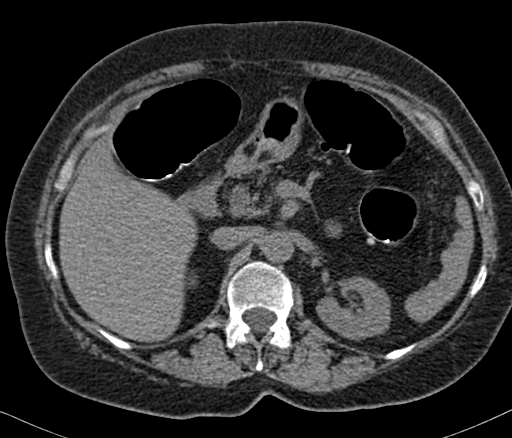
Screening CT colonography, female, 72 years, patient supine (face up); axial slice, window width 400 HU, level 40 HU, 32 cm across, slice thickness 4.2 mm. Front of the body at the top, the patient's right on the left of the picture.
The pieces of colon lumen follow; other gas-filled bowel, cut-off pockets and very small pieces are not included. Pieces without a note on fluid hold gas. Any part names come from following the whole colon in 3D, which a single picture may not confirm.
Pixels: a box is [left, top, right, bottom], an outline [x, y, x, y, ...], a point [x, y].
Height: about 11 cm above the top of the iliac crests. Colon lumen: 3 pieces.
| Part | Side | Place | Width |
| --- | --- | --- | --- |
| loop of colon | on the patient's right | outline [200, 81, 220, 84, 234, 94, 238, 106, 231, 126, 187, 161, 177, 159, 170, 172, 149, 177, 132, 171, 115, 144, 126, 119, 157, 94] | 4.4 cm |
| loop of colon | on the patient's left | outline [324, 83, 342, 85, 350, 94, 361, 93, 387, 112, 390, 121, 401, 131, 400, 146, 387, 161, 376, 167, 364, 167, 351, 156, 353, 141, 347, 140, 341, 147, 330, 145, 309, 105, 312, 90] | 3.1 cm |
| loop of colon | on the patient's left | [362, 190, 411, 239] | 2.8 cm |
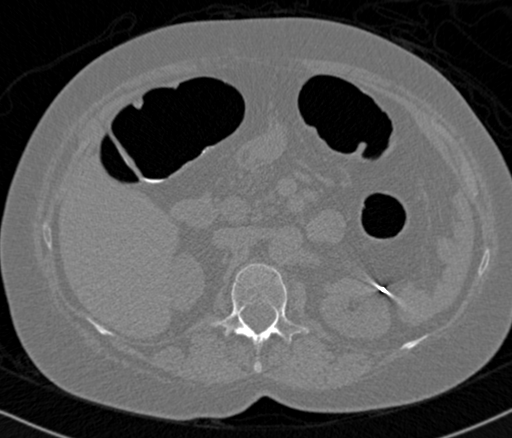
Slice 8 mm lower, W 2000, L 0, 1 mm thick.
Colon lumen: 4 pieces.
| Part | Side | Place | Width | Content |
| --- | --- | --- | --- | --- |
| loop of colon | on the patient's right | outline [106, 136, 114, 145, 120, 157, 135, 175, 137, 180, 120, 180, 109, 173, 101, 158, 102, 142] | 1.1 cm | gas |
| loop of colon | on the patient's right | outline [203, 77, 219, 80, 238, 92, 244, 108, 241, 120, 229, 134, 206, 145, 166, 176, 145, 176, 114, 134, 115, 118, 129, 105, 140, 110, 143, 97, 151, 90, 175, 90, 181, 83] | 4.6 cm | gas, with bright residue at its wall |
| loop of colon | on the patient's left | [298, 76, 391, 157] | 3.7 cm | gas |
| loop of colon | on the patient's left | [362, 194, 404, 237] | 2.5 cm | gas |
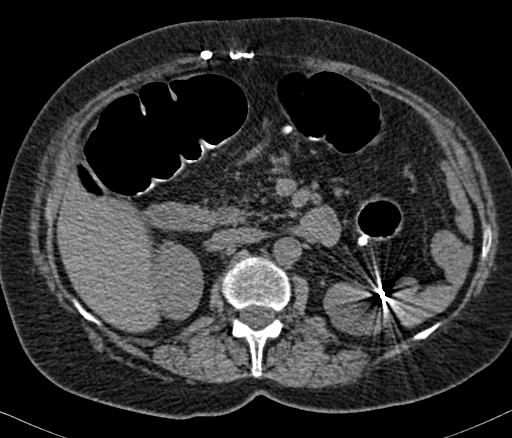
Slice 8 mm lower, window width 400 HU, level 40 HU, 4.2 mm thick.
4 separate pieces of colon lumen.
| Part | Side | Place | Width | Content |
| --- | --- | --- | --- | --- |
| loop of colon | on the patient's right | outline [204, 76, 223, 78, 241, 92, 245, 115, 237, 128, 216, 143, 193, 132, 198, 156, 188, 158, 176, 149, 178, 166, 166, 177, 146, 171, 148, 184, 142, 189, 124, 193, 107, 185, 87, 154, 107, 110, 117, 101, 133, 96, 140, 115, 146, 119, 148, 108, 140, 94, 144, 87, 165, 85, 171, 104, 178, 107, 179, 96, 171, 84, 178, 81, 184, 86] | 4.1 cm | gas, with bright residue at its wall |
| loop of colon | near the midline | outline [291, 78, 298, 79, 299, 82, 302, 84, 293, 108, 289, 108, 282, 94, 285, 83] | 1.0 cm | gas |
| loop of colon | on the patient's left | [295, 73, 377, 150] | 3.5 cm | a trace of fluid |
| loop of colon | on the patient's left | [360, 203, 398, 234] | 1.9 cm | gas |